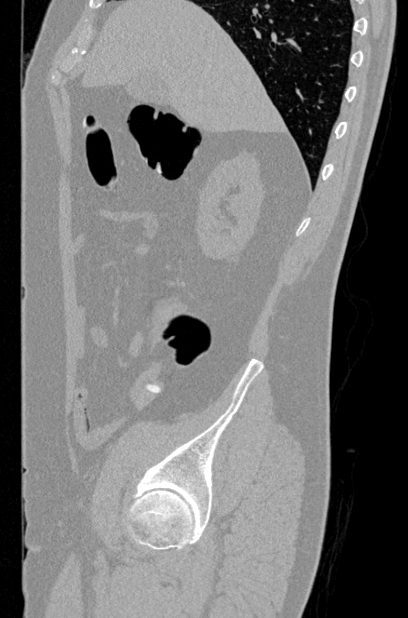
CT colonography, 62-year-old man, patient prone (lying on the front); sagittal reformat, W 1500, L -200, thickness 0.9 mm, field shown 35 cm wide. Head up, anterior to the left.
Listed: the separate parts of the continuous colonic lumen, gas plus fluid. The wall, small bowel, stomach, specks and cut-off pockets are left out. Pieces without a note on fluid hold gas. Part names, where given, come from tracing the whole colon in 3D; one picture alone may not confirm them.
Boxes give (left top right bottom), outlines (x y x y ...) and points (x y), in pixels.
The plane lies 8 cm right of the midline. 3 separate pieces of colon lumen.
1. Loop of colon: (86 129 115 184); 2.1 cm wide.
2. Loop of colon: outline (140 105 153 109 154 120 160 112 172 114 183 124 183 133 188 128 194 128 199 134 198 144 193 148 181 174 175 179 168 179 162 174 159 161 154 167 149 165 148 157 142 153 139 142 131 132 128 120 133 109); 3.7 cm wide.
3. Loop of colon: (164 316 209 364); 2.9 cm wide.